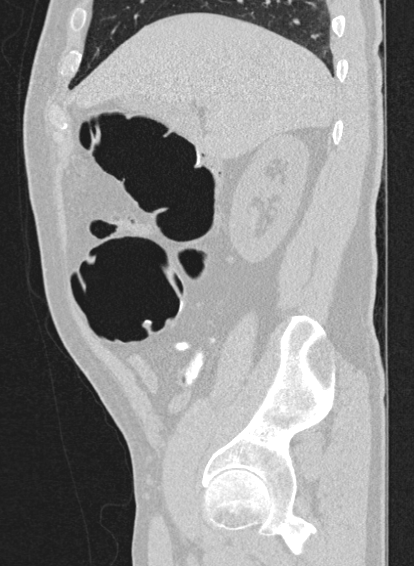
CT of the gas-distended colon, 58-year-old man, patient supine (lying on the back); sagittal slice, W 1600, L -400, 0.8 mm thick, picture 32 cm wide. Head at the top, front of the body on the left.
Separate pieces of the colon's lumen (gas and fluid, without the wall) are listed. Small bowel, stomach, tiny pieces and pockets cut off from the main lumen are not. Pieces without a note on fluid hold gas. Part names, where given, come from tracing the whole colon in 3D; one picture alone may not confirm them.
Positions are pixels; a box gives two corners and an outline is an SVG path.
The plane lies 8 cm right of the midline. Colon lumen: 4 pieces.
Cecum-ascending junction at x1=71 y1=236 x2=178 y2=341: 6.0 cm wide, gas-filled; some tagged residue lies along the wall. Right colic (hepatic) flexure at outline M92 120L95 121L93 126L95 131L94 133L92 127H89L88 130L90 142L87 148L82 144L80 140V131L83 123H87L89 125Z: 0.8 cm wide. Right colic (hepatic) flexure running into the ascending colon at outline M113 114L126 120H153L166 128L164 138L175 133L193 145V167L205 168L213 181L212 219L204 233L190 240L171 239L157 223V216L169 208L146 211L126 189L125 178L118 179L96 161L93 153L102 134L98 118Z: 5.5 cm wide, gas-filled; some tagged residue lies along the wall. Ascending colon at x1=179 y1=250 x2=202 y2=276: 1.6 cm wide.